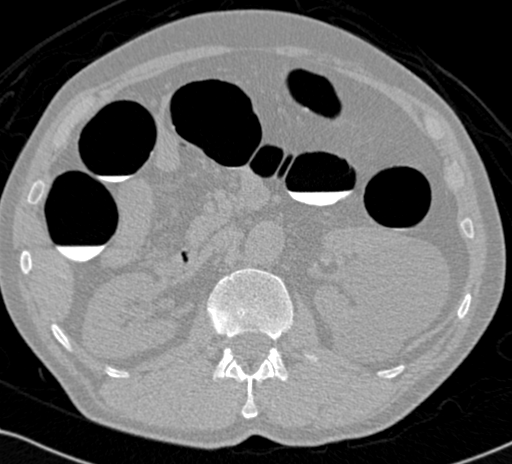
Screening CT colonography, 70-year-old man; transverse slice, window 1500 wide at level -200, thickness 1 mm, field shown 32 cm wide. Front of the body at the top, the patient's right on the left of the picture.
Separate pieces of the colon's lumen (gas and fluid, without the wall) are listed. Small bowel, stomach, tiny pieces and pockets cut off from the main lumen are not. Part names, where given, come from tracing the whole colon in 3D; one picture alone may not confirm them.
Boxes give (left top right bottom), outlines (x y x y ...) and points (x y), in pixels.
The fluid lies against the posterior wall of the bowel, so the patient is supine (lying on the back).
Level: about 10 cm above the top of the iliac crests. Colon lumen: 7 pieces.
Colon, on the patient's right, at (45 171 117 260): 4.3 cm wide, about 10% fluid, tagged (860 HU), up to 11 mm deep, fluid at (56 244 104 260). Colon, on the patient's right, at (79 101 155 181): 4.2 cm wide, fluid fills about 5%, tagged (860 HU), up to 5 mm deep, fluid at (100 174 129 181). Colon, near the midline, at (171 80 261 165): 4.4 cm wide, no fluid. Colon, near the midline, at (250 146 282 176): 1.5 cm wide, filled with gas. Colon, on the patient's left, at (286 152 354 205): 3.2 cm wide, fluid fills about 25%, contrast-tagged, about 900 HU, up to 11 mm deep, fluid at (289 189 350 205). Colon, on the patient's left, at outline (296 70 323 77 328 81 339 102 337 113 330 117 325 116 296 100 288 84 290 73): 2.0 cm wide, no fluid. Colon, on the patient's left, at (364 167 430 226): 3.7 cm wide, gas-filled, no fluid.
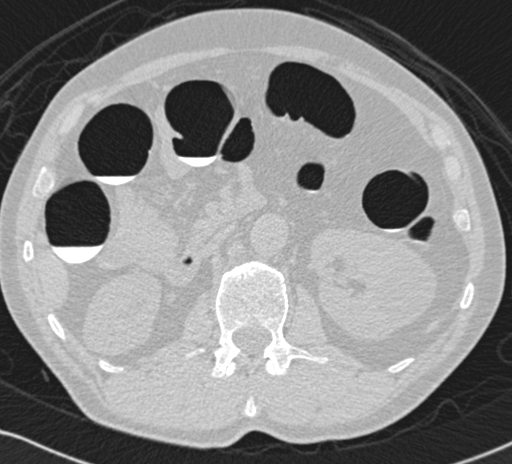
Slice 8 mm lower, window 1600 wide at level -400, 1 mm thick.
The open lumen of the colon shows in 8 places.
Colon, on the patient's right, at (46 181 109 263): 3.9 cm wide, fluid fills about 15%, tagged (850 HU), up to 13 mm deep, fluid at (52 243 101 263). Colon, on the patient's right, at (79 104 152 183): 4.2 cm wide, fluid fills about 5%, tagged bright, near 910 HU, up to 6 mm deep, fluid at (97 174 134 183). Colon, on the patient's right, at (165 81 232 165): 3.7 cm wide, about 5% fluid, contrast-tagged, about 830 HU, up to 7 mm deep, fluid at (178 155 215 165). Colon, near the midline, at (221 118 253 161): 1.6 cm wide, filled with gas. Colon, on the patient's left, at (266 62 354 137): 3.2 cm wide, no fluid. Colon, on the patient's left, at (298 164 323 192): 1.5 cm wide, filled with gas. Colon, on the patient's left, at (363 171 427 227): 3.5 cm wide, no fluid. Colon, on the patient's left, at (410 218 433 239): 1.0 cm wide, gas-filled, no fluid.
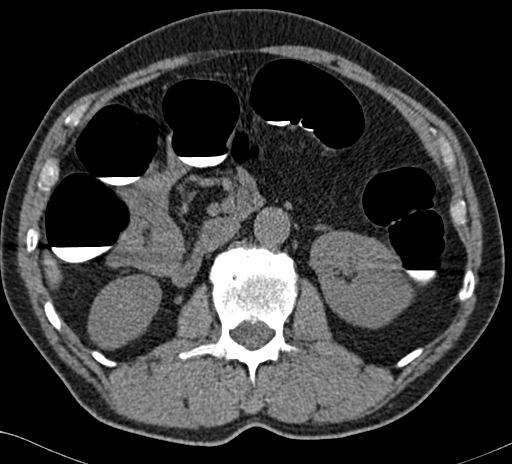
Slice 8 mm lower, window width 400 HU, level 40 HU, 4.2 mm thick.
The open lumen of the colon shows in 8 places.
Colon, on the patient's right, at (47 175 118 261): 4.5 cm wide, about 15% fluid, tagged (840 HU), up to 11 mm deep, fluid at (52 244 109 261). Colon, on the patient's right, at (78 106 149 184): 3.6 cm wide, about 5% fluid, tagged (910 HU), up to 6 mm deep, fluid at (102 175 139 184). Colon, on the patient's right, at (145 124 154 149): 0.5 cm wide, gas-filled, no fluid. Colon, on the patient's right, at (164 81 237 165): 4.0 cm wide, about 10% fluid, tagged (800 HU), up to 9 mm deep, fluid at (179 152 224 165). Colon, on the patient's left, at (253 61 361 145): 3.7 cm wide, under 5% fluid, contrast-tagged, about 710 HU, up to 4 mm deep, fluid at (268 119 289 125). Colon, on the patient's left, at (364 168 432 223): 2.5 cm wide, gas only. Colon, on the patient's left, at (391 212 442 260): 2.6 cm wide, no fluid. Colon, on the patient's left, at (407 262 434 276): 0.9 cm wide, about 55% fluid, contrast-tagged, about 550 HU, up to 6 mm deep, fluid at (409 268 432 276).